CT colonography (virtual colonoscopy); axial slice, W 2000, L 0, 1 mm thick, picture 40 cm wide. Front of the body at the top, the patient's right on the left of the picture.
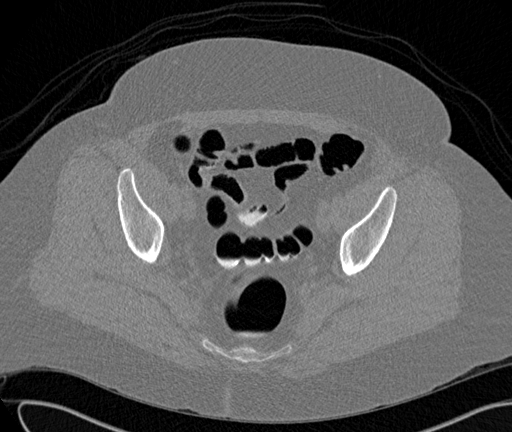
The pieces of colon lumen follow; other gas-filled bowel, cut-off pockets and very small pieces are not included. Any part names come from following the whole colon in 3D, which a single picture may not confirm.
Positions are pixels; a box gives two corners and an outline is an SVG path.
The fluid lies against the back wall of the bowel, so the patient is supine.
The slice lies about 10 cm below the top of the iliac crests. 7 separate pieces of colon lumen.
Cecum, on the patient's right, at x1=176 y1=137 x2=188 y2=149: 0.8 cm wide, gas-filled, no fluid. Sigmoid colon, on the patient's right, at x1=207 y1=197 x2=225 y2=225: 1.3 cm wide, filled with gas. Sigmoid colon, near the midline, at x1=217 y1=234 x2=274 y2=267: 2.1 cm wide, about 35% fluid, tagged (570 HU), up to 12 mm deep, fluid at x1=217 y1=253 x2=274 y2=267. Rectum, near the midline, at x1=226 y1=279 x2=285 y2=336: 3.5 cm wide, fluid fills about 10%, contrast-tagged, about 200 HU, up to 5 mm deep, fluid at x1=235 y1=330 x2=268 y2=336. Sigmoid colon, on the patient's left, at x1=277 y1=237 x2=299 y2=260: 1.3 cm wide, fluid fills about 25%, contrast-tagged, about 390 HU, up to 7 mm deep, fluid at x1=277 y1=252 x2=293 y2=260. Sigmoid colon, on the patient's left, at x1=294 y1=227 x2=311 y2=245: 1.0 cm wide, filled with gas. Sigmoid colon, on the patient's left, at outline M336 134L346 135L354 141L360 142L363 149L351 166L347 163H342V169L333 166L331 168L334 173L327 174L323 170L320 158V156L324 154L322 146L324 143H328L331 137Z: 2.2 cm wide, filled with gas.